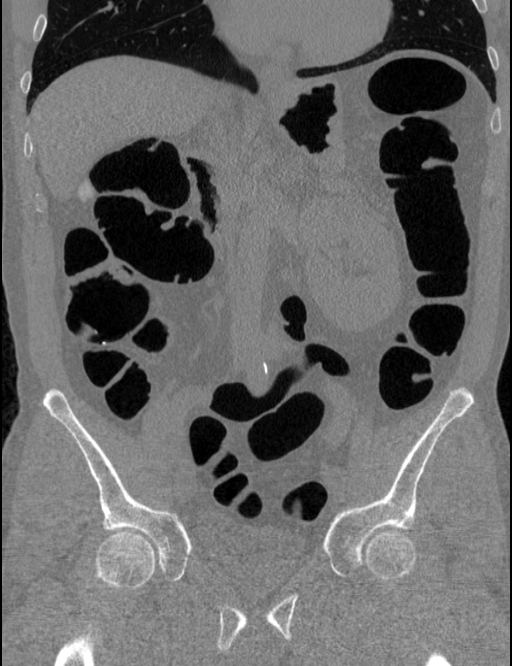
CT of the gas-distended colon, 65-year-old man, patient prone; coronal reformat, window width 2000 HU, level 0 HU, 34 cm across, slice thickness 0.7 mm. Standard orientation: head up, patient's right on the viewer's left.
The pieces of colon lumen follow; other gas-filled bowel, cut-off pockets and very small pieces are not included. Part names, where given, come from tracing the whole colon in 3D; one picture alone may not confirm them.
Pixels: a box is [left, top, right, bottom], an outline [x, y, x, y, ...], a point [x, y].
13 separate pieces of colon lumen.
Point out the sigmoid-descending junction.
On the patient's left, [380, 347, 431, 408], 2.2 cm wide, gas-filled, no fluid.
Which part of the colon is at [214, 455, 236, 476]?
Sigmoid colon, 0.9 cm wide, no fluid.
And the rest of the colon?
Cecum-ascending junction, on the patient's right, [65, 229, 107, 275], 2.4 cm wide, no fluid.
Cecum-ascending junction, on the patient's right, [66, 273, 148, 342], 3.4 cm wide, no fluid.
Transverse colon running into the right colic (hepatic) flexure, on the patient's right, outline [150, 138, 155, 140, 149, 141, 151, 145, 145, 148, 146, 151, 155, 152, 162, 142, 176, 151, 188, 182, 186, 199, 181, 205, 158, 204, 138, 186, 98, 190, 91, 180, 91, 171, 107, 155, 132, 147, 135, 142, 144, 140, 146, 143], 3.0 cm wide, filled with gas.
Transverse colon, on the patient's right, outline [101, 196, 132, 198, 140, 202, 146, 216, 156, 211, 168, 212, 170, 217, 159, 225, 162, 231, 173, 228, 180, 217, 187, 218, 186, 229, 192, 223, 199, 225, 201, 235, 212, 249, 208, 270, 193, 281, 190, 276, 186, 282, 178, 282, 179, 272, 172, 281, 162, 281, 116, 256, 104, 234, 106, 228, 99, 227, 100, 218, 95, 215, 95, 204], 3.2 cm wide, filled with gas.
Sigmoid colon, on the patient's right, [190, 417, 225, 464], 2.2 cm wide, gas-filled, no fluid.
Sigmoid colon, near the midline, outline [238, 475, 243, 475, 246, 478, 246, 483, 227, 504, 223, 504, 214, 495, 215, 489, 222, 483, 228, 481, 230, 478], 1.2 cm wide, filled with gas.
Sigmoid colon, near the midline, [239, 494, 260, 516], 1.0 cm wide, no fluid.
Sigmoid colon, on the patient's left, outline [311, 482, 321, 485, 325, 491, 326, 498, 315, 517, 311, 519, 304, 519, 302, 511, 303, 503, 299, 497, 295, 496, 289, 507, 284, 507, 285, 499, 293, 491, 302, 487, 304, 484], 1.7 cm wide, gas only.
Splenic flexure, on the patient's left, [369, 58, 465, 113], 3.6 cm wide, filled with gas.
Descending colon, on the patient's left, outline [411, 117, 443, 126, 456, 147, 453, 160, 430, 154, 420, 169, 450, 167, 451, 186, 468, 240, 462, 293, 429, 296, 419, 289, 420, 277, 436, 273, 414, 265, 395, 203, 399, 187, 391, 187, 387, 182, 406, 176, 381, 168, 384, 136, 395, 128, 403, 131, 403, 120], 4.0 cm wide, gas only.
Descending colon, on the patient's left, [410, 305, 463, 354], 3.0 cm wide, no fluid.